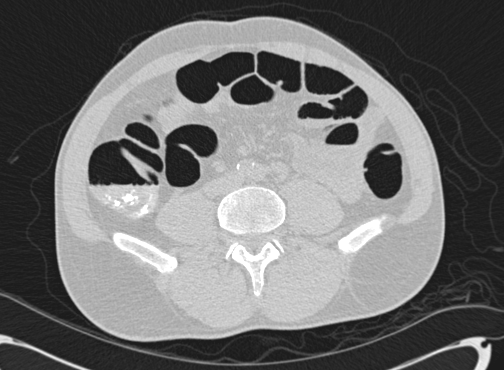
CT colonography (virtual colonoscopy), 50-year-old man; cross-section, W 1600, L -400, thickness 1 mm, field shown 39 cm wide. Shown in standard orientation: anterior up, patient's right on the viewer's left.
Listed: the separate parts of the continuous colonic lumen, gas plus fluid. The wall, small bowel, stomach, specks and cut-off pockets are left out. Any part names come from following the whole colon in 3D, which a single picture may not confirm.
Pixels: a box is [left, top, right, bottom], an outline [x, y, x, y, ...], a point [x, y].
Position: supine (face up), as the fluid layers on the back side.
The slice lies about 1 cm below the top of the iliac crests. The open lumen of the colon shows in 3 places.
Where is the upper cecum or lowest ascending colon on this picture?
On the patient's right, [88, 139, 162, 216], 3.7 cm wide, fluid fills about 45%, about 140 HU, up to 27 mm deep, fluid at [88, 182, 156, 216]; cecum near the ascending colon, on the patient's right, outline [134, 123, 140, 123, 148, 127, 156, 136, 158, 147, 152, 147, 128, 134, 126, 132, 127, 126, 129, 124], 1.2 cm wide, gas-filled, no fluid.
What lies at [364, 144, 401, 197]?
Junction of the sigmoid and descending colon, 2.7 cm wide, filled with gas.